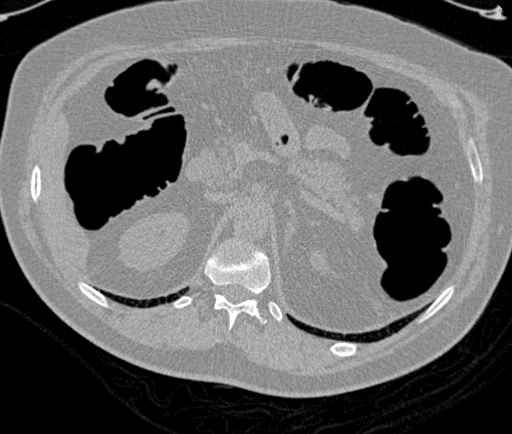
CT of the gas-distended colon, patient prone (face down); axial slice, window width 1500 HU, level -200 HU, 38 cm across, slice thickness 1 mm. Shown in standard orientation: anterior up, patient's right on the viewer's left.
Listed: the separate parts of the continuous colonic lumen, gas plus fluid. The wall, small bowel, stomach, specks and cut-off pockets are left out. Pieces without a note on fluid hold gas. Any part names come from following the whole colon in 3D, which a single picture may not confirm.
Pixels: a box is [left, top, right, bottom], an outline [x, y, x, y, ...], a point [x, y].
Height: about 15 cm above the top of the iliac crests. Colon lumen: 5 pieces.
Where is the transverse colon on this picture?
Transverse colon running into the right colic (hepatic) flexure, on the patient's right, outline [176, 115, 182, 117, 185, 140, 175, 180, 165, 179, 165, 186, 158, 185, 156, 194, 144, 193, 129, 207, 110, 215, 100, 227, 83, 226, 65, 184, 71, 152, 78, 146, 90, 145, 97, 154, 107, 141, 122, 145, 127, 136, 148, 131, 155, 120], 4.7 cm wide; on the patient's right, outline [143, 60, 158, 63, 166, 72, 170, 71, 169, 66, 173, 68, 174, 65, 176, 66, 174, 71, 169, 73, 167, 81, 163, 82, 152, 77, 144, 86, 146, 91, 156, 89, 154, 93, 163, 95, 166, 103, 152, 105, 132, 115, 114, 110, 105, 98, 107, 89, 114, 86, 114, 80, 120, 74], 2.6 cm wide; on the patient's left, [293, 61, 371, 110], 3.1 cm wide; left colic (splenic) flexure running into the transverse colon, on the patient's left, [365, 88, 428, 154], 2.9 cm wide.
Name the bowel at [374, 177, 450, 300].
Descending colon near the left colic (splenic) flexure, 4.9 cm wide.